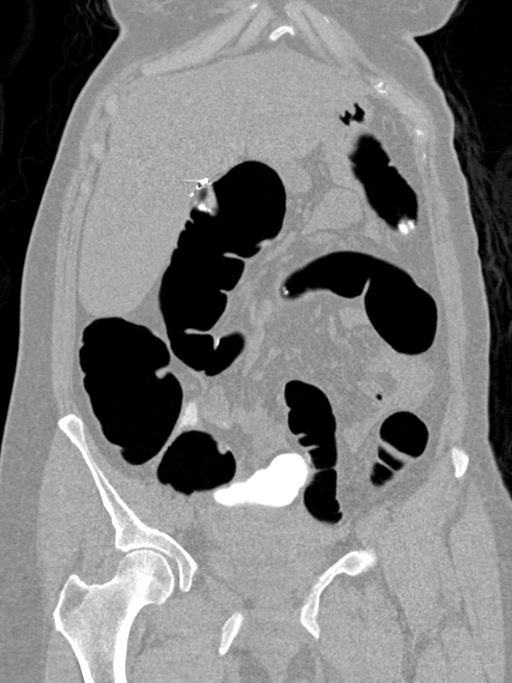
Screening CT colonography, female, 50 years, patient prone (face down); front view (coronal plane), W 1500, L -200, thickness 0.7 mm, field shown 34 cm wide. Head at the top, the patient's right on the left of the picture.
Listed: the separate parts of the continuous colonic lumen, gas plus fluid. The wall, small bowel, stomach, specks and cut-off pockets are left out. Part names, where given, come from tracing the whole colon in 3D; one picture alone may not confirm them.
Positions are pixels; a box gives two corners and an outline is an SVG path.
Colon lumen: 10 pieces.
1. Ascending colon, on the patient's right: x1=80 y1=318 x2=181 y2=464; 5.0 cm wide; gas only.
2. Cecum, on the patient's right: x1=158 y1=431 x2=234 y2=494; 3.6 cm wide; no fluid.
3. Transverse colon near the right colic (hepatic) flexure, on the patient's right: outline M245 162H258L274 171L283 187L284 212L277 233L258 241L257 251L249 257L229 251L222 253L225 258L243 262L233 287L218 290L226 297L223 311L207 330H183L185 334L210 336L213 350L222 338L238 334L242 339V346L231 362L210 375L205 369L189 366L175 354L160 292L181 232L187 222L194 223L191 212L216 216L219 205L213 183Z; 4.5 cm wide; gas, with bright residue at its wall.
4. Sigmoid colon, near the midline: outline M282 454L299 455L308 470L301 487L295 483L290 485V501L283 505L262 502L226 505L214 499L215 491L244 482L256 471L268 467Z; 2.4 cm wide; filled with fluid, tagged (880 HU).
5. Sigmoid colon, on the patient's left: outline M291 381L319 389L334 418L335 460L329 468L335 472L334 499L338 504L336 512L340 513L336 521L319 519L305 503V491L317 473L329 469L316 468L310 451L319 446L301 444L300 439L307 435L293 433L289 426L291 407L287 404L285 389Z; 2.7 cm wide; no fluid.
6. Transverse colon, on the patient's left: outline M343 252L368 255L398 268L431 298L436 310L435 329L425 350L412 354L399 351L380 335L365 305L369 277L360 293L353 296L340 295L325 287H306L289 295L286 283L294 273L325 256Z; 4.1 cm wide; gas only.
7. Left colic (splenic) flexure running into the transverse colon, on the patient's left: outline M363 137H370L379 144L388 159L387 166L396 170L415 195V218L407 231H401L397 224L394 227L387 222L369 202L365 185L356 174V164L352 160Z; 2.7 cm wide; a trace of fluid.
8. Sigmoid colon, on the patient's left: x1=372 y1=464 x2=390 y2=483; 0.9 cm wide; gas only.
9. Sigmoid colon, on the patient's left: x1=379 y1=449 x2=400 y2=469; 0.5 cm wide; gas only.
10. Junction of the sigmoid and descending colon, on the patient's left: x1=380 y1=412 x2=427 y2=456; 2.4 cm wide; no fluid.